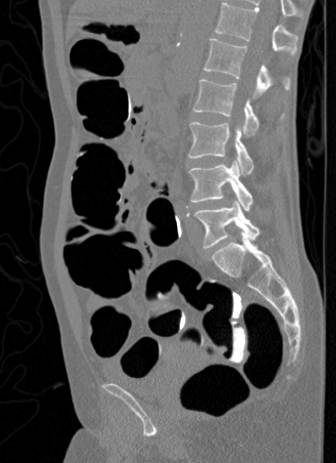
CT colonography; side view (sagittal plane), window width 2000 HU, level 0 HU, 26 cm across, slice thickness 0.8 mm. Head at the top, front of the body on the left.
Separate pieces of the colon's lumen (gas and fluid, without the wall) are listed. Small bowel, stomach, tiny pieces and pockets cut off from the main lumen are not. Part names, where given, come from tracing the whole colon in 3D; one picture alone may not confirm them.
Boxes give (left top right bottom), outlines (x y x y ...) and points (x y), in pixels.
The fluid lies against the back wall of the bowel, so the patient is supine (lying on the back).
The plane lies 1 cm left of the midline. Colon lumen: 13 pieces.
Cecum at (64 232 141 297): 4.3 cm wide, filled with gas. Cecum at (67 225 87 240): 0.9 cm wide, filled with gas. Transverse colon at (70 39 123 76): 2.4 cm wide, gas-filled, no fluid. Transverse colon at (72 143 124 228): 3.5 cm wide, filled with gas. Transverse colon at (77 80 127 137): 3.4 cm wide, gas-filled; some tagged residue lies along the wall. Sigmoid colon at (91 306 130 356): 2.8 cm wide, gas-filled, no fluid. Sigmoid colon at (121 337 157 377): 2.3 cm wide, no fluid. Sigmoid colon at outline (173 260 198 273 200 281 196 290 204 283 215 283 240 297 238 317 227 320 237 322 243 329 245 344 242 359 227 358 224 353 228 346 216 343 205 329 203 320 214 307 212 303 208 302 203 309 197 308 187 301 175 282 169 290 158 290 153 296 147 296 151 273): 2.1 cm wide, 20% of it is fluid, tagged (1150 HU), up to 14 mm deep, fluid at (230 291 241 318) and (228 322 245 359). Sigmoid colon at (147 198 181 245): 2.0 cm wide, about 5% fluid, contrast-tagged, about 1610 HU, up to 6 mm deep, fluid at (174 216 181 233). Sigmoid colon at (149 309 185 335): 1.7 cm wide, 15% of it is fluid, tagged (1240 HU), up to 6 mm deep, fluid at (178 312 185 328). Rectum at (181 365 248 415): 3.6 cm wide, gas only. Sigmoid colon at (185 330 199 341): 0.7 cm wide, gas-filled, no fluid. Upper rectum or lowest sigmoid colon at (244 304 284 387): 2.5 cm wide, gas-filled; some tagged residue lies along the wall.